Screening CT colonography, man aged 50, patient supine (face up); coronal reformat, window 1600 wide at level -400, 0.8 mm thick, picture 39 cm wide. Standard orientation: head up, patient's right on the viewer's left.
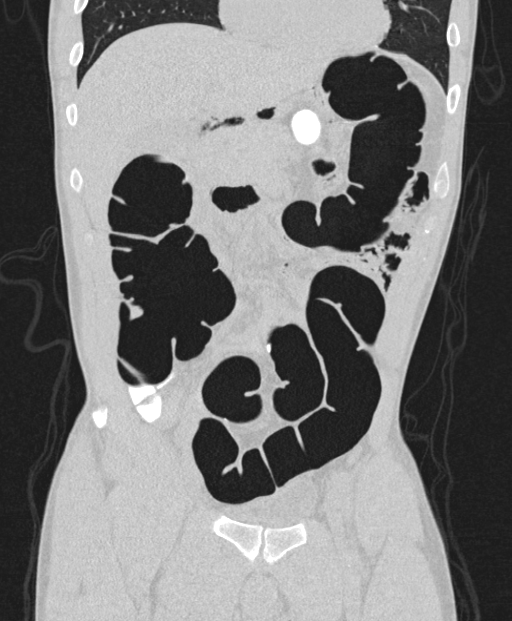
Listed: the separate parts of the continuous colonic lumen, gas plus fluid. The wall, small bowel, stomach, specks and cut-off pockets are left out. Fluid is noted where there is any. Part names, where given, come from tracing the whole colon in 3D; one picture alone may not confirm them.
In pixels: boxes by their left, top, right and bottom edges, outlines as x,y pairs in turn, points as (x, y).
The open lumen of the colon shows in 9 places.
1. Right colic (hepatic) flexure running into the ascending colon, on the patient's right: (l=108, t=156, r=191, b=235); 4.5 cm wide.
2. Ascending colon near the cecum, on the patient's right: outline (183,226,192,230,183,247,188,247,197,234,203,237,217,263,211,271,219,270,227,278,234,304,226,316,212,325,200,320,200,325,210,330,210,336,196,355,178,358,177,338,172,336,169,373,157,383,150,383,144,373,118,353,121,304,128,309,129,320,140,317,144,310,133,303,132,295,127,298,120,289,121,283,132,281,134,276,129,273,120,279,112,261,113,250,130,252,132,248,112,245,110,234,157,245,171,231); 6.0 cm wide; gas-filled; some tagged residue lies along the wall.
3. Cecum, on the patient's right: (l=118, t=361, r=137, b=384); 0.6 cm wide.
4. Sigmoid colon, near the midline: outline (207,418,220,422,237,446,234,460,226,464,220,474,225,475,235,468,241,476,243,456,256,449,274,484,273,492,241,502,223,501,212,495,193,450,193,439,201,420); 3.1 cm wide.
5. Sigmoid colon, near the midline: (l=202, t=356, r=260, b=421); 3.1 cm wide.
6. Sigmoid colon, on the patient's left: outline (335,266,369,278,383,298,383,316,372,343,367,343,352,326,340,302,324,296,315,298,337,312,356,340,355,350,362,350,371,358,379,378,379,396,368,428,351,448,278,486,263,447,267,438,291,427,304,452,300,423,323,408,336,411,327,402,328,373,307,319,315,276); 4.0 cm wide.
7. Sigmoid colon, on the patient's left: (l=269, t=325, r=323, b=419); 3.0 cm wide.
8. Transverse colon, on the patient's left: outline (368,53,370,62,381,56,395,62,406,77,396,88,409,82,421,96,418,159,406,166,412,174,382,218,387,226,376,239,357,251,308,246,286,232,285,209,299,201,312,204,318,227,324,200,342,194,354,205,348,188,364,188,348,174,352,136,356,126,380,115,341,116,322,84,333,62); 4.6 cm wide.
9. Transverse colon, on the patient's left: (l=292, t=110, r=319, b=143); 2.0 cm wide; filled with fluid, contrast-tagged, about 900 HU.